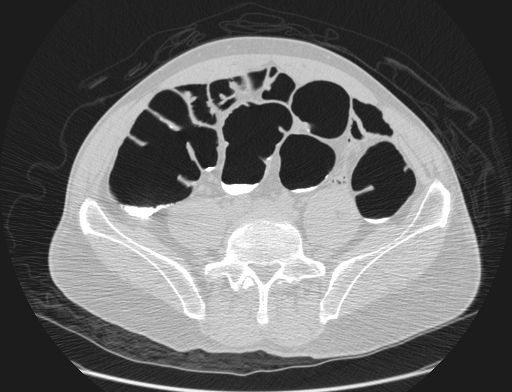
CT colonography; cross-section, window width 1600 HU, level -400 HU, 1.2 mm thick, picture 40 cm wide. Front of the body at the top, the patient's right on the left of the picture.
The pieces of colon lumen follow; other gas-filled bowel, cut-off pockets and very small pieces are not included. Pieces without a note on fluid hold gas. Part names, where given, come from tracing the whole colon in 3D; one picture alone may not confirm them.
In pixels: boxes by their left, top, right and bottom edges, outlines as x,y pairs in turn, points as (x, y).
Position: supine (face up), as the fluid layers on the posterior side.
The slice lies about 3 cm below the iliac crests. The open lumen of the colon shows in 5 places.
Cecum near the ascending colon, on the patient's right, at outline (167,90,182,99,192,125,215,131,216,160,209,166,212,169,202,167,187,140,186,151,199,175,189,179,178,173,176,180,187,189,190,187,190,192,143,218,122,206,111,189,110,175,126,138,140,147,148,143,130,132,143,111,170,130,177,132,183,128,149,105,158,93): 5.1 cm wide, 5% of it is fluid, tagged bright, near 1020 HU, fluid at (l=122, t=203, r=172, b=218). Sigmoid colon, near the midline, at (l=221, t=103, r=291, b=194): 4.0 cm wide, about 10% fluid, tagged bright, near 1050 HU, up to 11 mm deep, fluid at (l=221, t=181, r=258, b=194). Sigmoid colon, on the patient's left, at (l=279, t=135, r=334, b=191): 3.7 cm wide. Sigmoid colon, on the patient's left, at (l=292, t=81, r=348, b=137): 3.6 cm wide. Junction of the sigmoid and descending colon, on the patient's left, at (l=352, t=142, r=415, b=222): 3.3 cm wide, under 5% fluid, tagged bright, near 610 HU, up to 5 mm deep, fluid at (l=365, t=217, r=388, b=222).